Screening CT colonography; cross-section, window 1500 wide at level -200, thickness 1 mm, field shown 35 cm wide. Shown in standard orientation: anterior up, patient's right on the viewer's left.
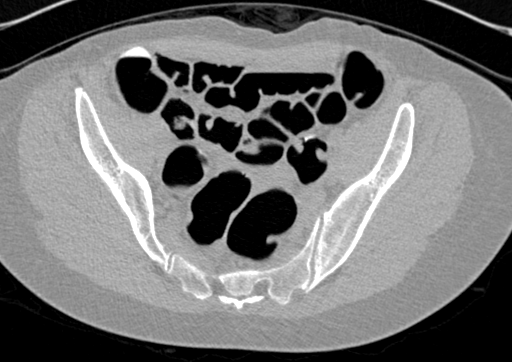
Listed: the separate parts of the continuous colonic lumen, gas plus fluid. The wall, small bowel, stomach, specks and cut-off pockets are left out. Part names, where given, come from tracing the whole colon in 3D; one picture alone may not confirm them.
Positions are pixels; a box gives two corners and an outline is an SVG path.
Position: prone, as the fluid layers on the anterior side.
Level: about 9 cm below the top of the iliac crests. The open lumen of the colon shows in 6 places.
| Part | Side | Place | Width | Content |
| --- | --- | --- | --- | --- |
| cecum | on the patient's right | x1=116 y1=48 x2=166 y2=111 | 2.6 cm | about 10% fluid, tagged bright, near 630 HU, up to 8 mm deep, fluid at x1=122 y1=48 x2=149 y2=58 |
| sigmoid colon | on the patient's right | x1=163 y1=146 x2=202 y2=184 | 2.3 cm | no fluid |
| sigmoid colon | on the patient's right | outline M228 172L239 173L246 178L249 181V190L239 205L229 213L221 236L209 243H199L188 231L194 218L192 202L212 179Z | 2.6 cm | no fluid |
| sigmoid colon | near the midline | outline M270 191H280L291 196L296 212L292 223L283 231L269 233L265 237L267 245L275 244L266 256L253 258L232 250L227 240L234 219L254 197Z | 2.9 cm | gas-filled, no fluid |
| sigmoid colon | on the patient's left | outline M315 139L325 144V150L319 146L314 149L315 157L319 162L324 163L325 167L315 179L304 183L301 181L297 170L289 162L287 152L291 146L297 154H301L304 150L303 143Z | 1.6 cm | gas-filled, no fluid |
| sigmoid colon | on the patient's left | x1=343 y1=52 x2=382 y2=107 | 2.2 cm | gas-filled, no fluid |